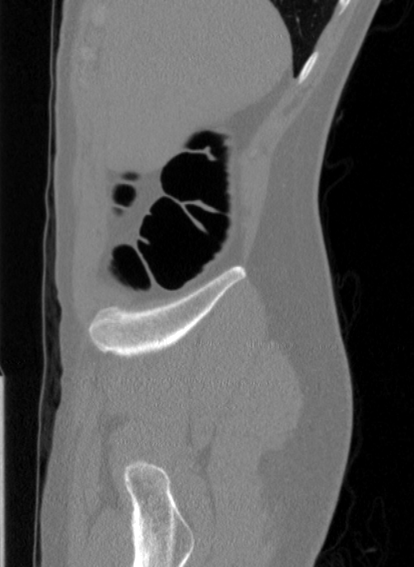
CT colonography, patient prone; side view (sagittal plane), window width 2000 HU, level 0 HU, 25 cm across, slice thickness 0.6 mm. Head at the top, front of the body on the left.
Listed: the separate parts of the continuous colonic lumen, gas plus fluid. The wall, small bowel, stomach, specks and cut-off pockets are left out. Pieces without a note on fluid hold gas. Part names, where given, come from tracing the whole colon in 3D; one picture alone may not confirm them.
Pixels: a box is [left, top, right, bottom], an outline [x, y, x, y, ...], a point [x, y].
The plane lies 10 cm right of the midline. 4 separate pieces of colon lumen.
Cecum near the ascending colon at outline [123, 245, 132, 248, 136, 253, 146, 273, 149, 283, 148, 286, 132, 286, 125, 279, 121, 279, 121, 275, 118, 271, 115, 272, 115, 269, 117, 268, 114, 264, 114, 251, 116, 248, 122, 247]: 1.5 cm wide. Transverse colon at [115, 185, 133, 204]: 1.0 cm wide. Ascending colon near the cecum at outline [162, 197, 177, 204, 204, 233, 209, 232, 186, 205, 221, 213, 227, 220, 218, 250, 175, 289, 167, 289, 158, 282, 138, 246, 138, 241, 150, 243, 141, 235, 141, 228, 145, 217, 152, 214, 153, 205]: 3.4 cm wide. Ascending colon near the hepatic flexure at outline [202, 132, 218, 136, 220, 146, 224, 148, 226, 211, 200, 198, 180, 200, 168, 194, 163, 187, 163, 169, 181, 153, 199, 153, 209, 161, 218, 159, 209, 144, 201, 148, 188, 146]: 2.8 cm wide.